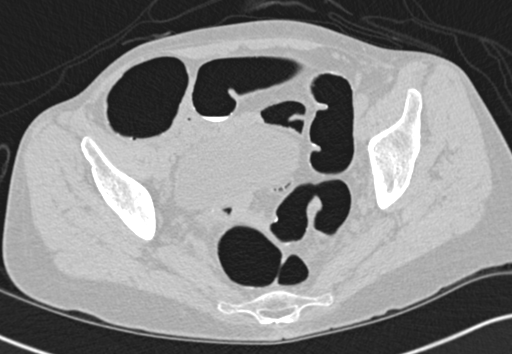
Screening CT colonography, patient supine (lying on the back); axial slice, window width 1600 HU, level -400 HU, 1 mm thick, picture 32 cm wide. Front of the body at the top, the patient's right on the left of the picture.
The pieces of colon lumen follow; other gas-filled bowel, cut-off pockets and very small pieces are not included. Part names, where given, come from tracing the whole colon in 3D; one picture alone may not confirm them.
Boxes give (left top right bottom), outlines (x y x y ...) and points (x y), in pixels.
Level: about 11 cm below the iliac crests. Colon lumen: 5 pieces.
1. Cecum, on the patient's right: (108 57 187 138); 4.1 cm wide; filled with gas.
2. Sigmoid colon, on the patient's right: outline (254 57 293 62 295 71 279 82 241 93 229 87 226 91 235 104 228 117 219 121 203 118 193 102 199 69 213 60); 2.2 cm wide; under 5% fluid, tagged bright, near 790 HU, up to 4 mm deep, fluid at (203 115 228 121).
3. Rectum near the sigmoid colon, near the midline: (219 227 307 285); 3.2 cm wide; gas only.
4. Sigmoid colon near the rectum, near the midline: outline (336 180 341 181 348 190 349 208 345 218 333 232 328 233 315 226 316 216 323 207 317 194 306 204 306 226 299 238 283 240 272 231 271 225 279 219 279 206 295 189); 1.8 cm wide; filled with gas.
5. Sigmoid colon, on the patient's left: (310 74 353 172); 2.5 cm wide; gas only.
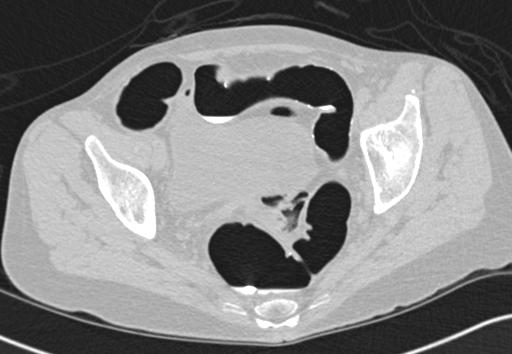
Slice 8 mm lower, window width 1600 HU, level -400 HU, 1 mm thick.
Colon lumen: 3 pieces.
1. Cecum, on the patient's right: (117 63 181 128); 2.6 cm wide; no fluid.
2. Sigmoid colon, across the midline: outline (208 65 214 66 214 78 225 89 251 79 269 82 280 71 292 67 311 65 334 72 347 87 352 102 344 153 332 158 315 140 316 123 322 114 335 113 334 105 320 109 296 98 271 95 233 114 231 119 214 122 203 118 195 104 195 73 199 67); 2.5 cm wide; about 5% fluid, tagged (1030 HU), up to 5 mm deep, fluid at (315 104 332 109) and (202 115 232 122).
3. Rectum near the sigmoid colon, across the midline: outline (328 183 342 186 350 201 344 239 337 252 315 273 308 271 309 280 298 292 246 293 234 289 209 253 215 232 226 224 251 225 270 236 285 258 290 256 303 263 293 246 301 239 311 239 307 232 313 229 307 221 309 204); 3.9 cm wide; about 5% fluid, contrast-tagged, about 430 HU, up to 6 mm deep, fluid at (232 284 300 293).
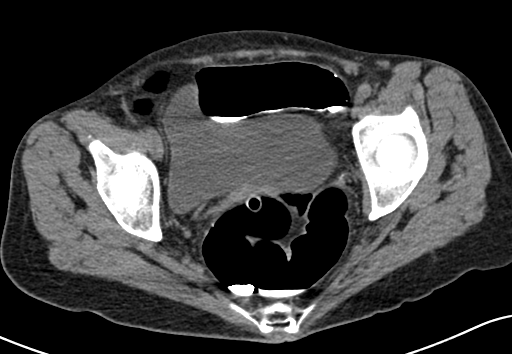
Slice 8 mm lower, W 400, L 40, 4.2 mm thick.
Colon lumen: 2 pieces.
1. Sigmoid colon, across the midline: (198 63 346 121); 3.3 cm wide; 5% of it is fluid, tagged (720 HU), up to 4 mm deep, fluid at (324 104 343 111) and (211 115 245 121).
2. Rectum near the sigmoid colon, across the midline: outline (328 191 337 191 343 198 345 241 333 263 305 290 265 295 254 283 249 294 236 293 208 264 204 243 216 224 245 207 257 215 263 209 263 200 283 208 286 227 276 235 244 230 242 239 253 255 261 244 278 247 289 264 293 243 308 234 313 204); 2.7 cm wide; fluid fills about 5%, tagged (580 HU), up to 6 mm deep, fluid at (229 282 253 294) and (258 287 305 295).